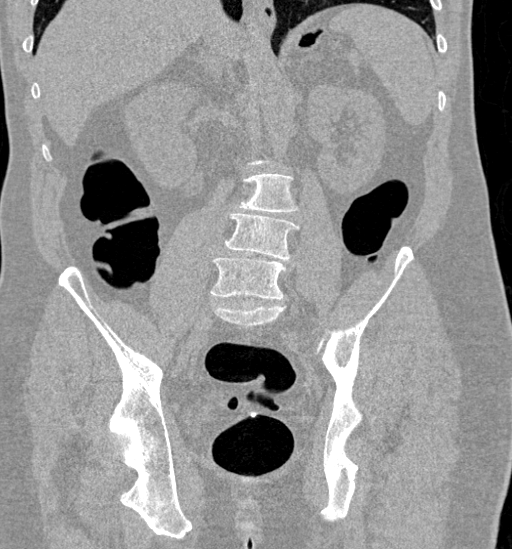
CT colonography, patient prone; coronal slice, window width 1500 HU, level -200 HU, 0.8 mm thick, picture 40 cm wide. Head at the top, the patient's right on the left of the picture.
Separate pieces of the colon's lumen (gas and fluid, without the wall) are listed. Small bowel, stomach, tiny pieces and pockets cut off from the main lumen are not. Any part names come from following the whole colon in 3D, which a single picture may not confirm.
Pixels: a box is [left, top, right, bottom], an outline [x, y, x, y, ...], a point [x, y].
7 separate pieces of colon lumen.
1. Right colic (hepatic) flexure running into the ascending colon, on the patient's right: [81, 161, 148, 223]; 4.2 cm wide; no fluid.
2. Upper cecum or lowest ascending colon, on the patient's right: [93, 218, 158, 287]; 3.8 cm wide; filled with gas.
3. Sigmoid colon near the rectum, across the midline: [206, 343, 294, 389]; 2.9 cm wide; filled with gas.
4. Rectum, near the midline: [213, 415, 293, 474]; 4.3 cm wide; gas-filled; some tagged residue lies along the wall.
5. Sigmoid colon, near the midline: [228, 397, 236, 408]; 0.6 cm wide; filled with gas.
6. Sigmoid colon, near the midline: [258, 397, 277, 409]; 0.6 cm wide; no fluid.
7. Descending colon, on the patient's left: outline [394, 180, 402, 182, 406, 188, 407, 199, 403, 209, 397, 216, 390, 218, 390, 226, 377, 250, 367, 254, 352, 252, 344, 242, 342, 223, 345, 214, 355, 200, 369, 194, 381, 184]; 3.5 cm wide; gas only.